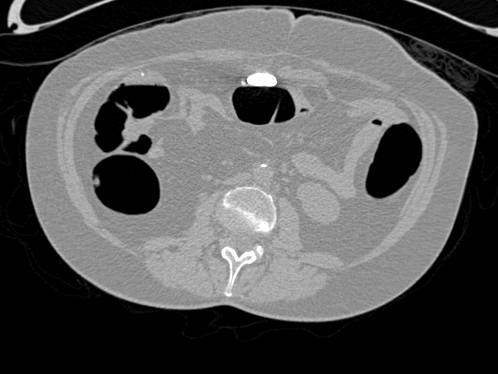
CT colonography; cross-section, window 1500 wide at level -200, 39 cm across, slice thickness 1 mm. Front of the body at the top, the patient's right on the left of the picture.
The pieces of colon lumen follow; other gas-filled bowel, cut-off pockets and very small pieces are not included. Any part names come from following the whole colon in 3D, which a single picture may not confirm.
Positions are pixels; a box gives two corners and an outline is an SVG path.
The fluid lies against the anterior wall of the bowel, so the patient is prone.
Level: about 6 cm above the top of the iliac crests. The open lumen of the colon shows in 4 places.
Ascending colon, on the patient's right, at x1=93 y1=155 x2=158 y2=213: 4.3 cm wide, gas-filled, no fluid. Transverse colon, on the patient's right, at outline M147 70L156 71L164 78L168 101L162 109L142 117L133 115L134 110L125 99L123 101L126 107L115 101L114 104L126 115L120 131L122 140L113 149L104 151L95 139L98 134L95 121L101 107L124 83L126 77L134 71Z: 3.3 cm wide, 20% of it is fluid, untagged (20 HU), up to 13 mm deep, fluid at x1=124 y1=70 x2=165 y2=86. Transverse colon, near the midline, at x1=233 y1=73 x2=294 y2=123: 3.3 cm wide, about 20% fluid, tagged bright, near 2760 HU, up to 13 mm deep, fluid at x1=242 y1=73 x2=277 y2=89. Descending colon, on the patient's left, at x1=366 y1=123 x2=421 y2=197: 3.4 cm wide, gas-filled, no fluid.